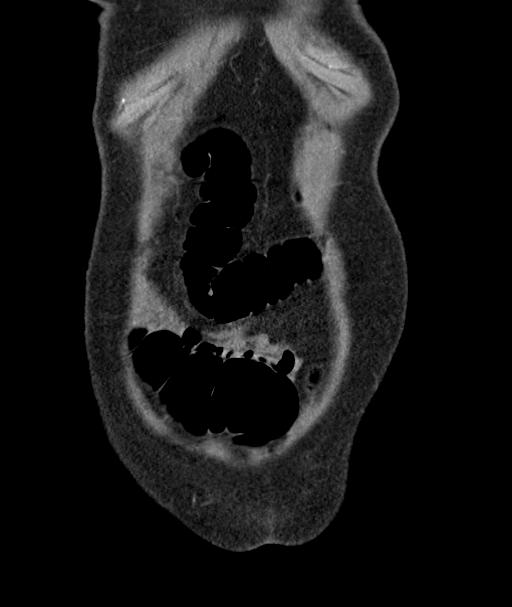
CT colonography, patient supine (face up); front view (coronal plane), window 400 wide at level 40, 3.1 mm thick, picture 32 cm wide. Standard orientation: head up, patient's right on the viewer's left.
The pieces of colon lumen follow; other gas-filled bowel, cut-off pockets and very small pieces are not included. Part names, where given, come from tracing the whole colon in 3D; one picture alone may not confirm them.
Positions are pixels; a box gives two corners and an outline is an SVG path.
4 separate pieces of colon lumen.
Ascending colon near the cecum, on the patient's right, at x1=137 y1=333 x2=186 y2=383: 2.5 cm wide, gas only. Cecum near the ascending colon, near the midline, at x1=164 y1=352 x2=295 y2=440: 4.0 cm wide, no fluid. Transverse colon, across the midline, at outline M218 133L235 138L245 152L247 174L237 180L252 187L253 199L242 224L224 225L226 231L231 229L238 234V246L224 262L205 265L213 273L199 284L207 286L204 295H215L213 282L228 266L239 263L245 269L248 256L263 257L273 275L270 254L287 243L308 242L317 259L313 272L294 279L284 294L228 320L209 315L197 304L185 262L191 229L199 227L193 216L199 207L213 201L203 194V187L212 182L208 172L213 154L208 141Z: 2.8 cm wide, no fluid. Transverse colon, on the patient's right, at x1=185 y1=146 x2=208 y2=173: 1.4 cm wide, gas-filled, no fluid.